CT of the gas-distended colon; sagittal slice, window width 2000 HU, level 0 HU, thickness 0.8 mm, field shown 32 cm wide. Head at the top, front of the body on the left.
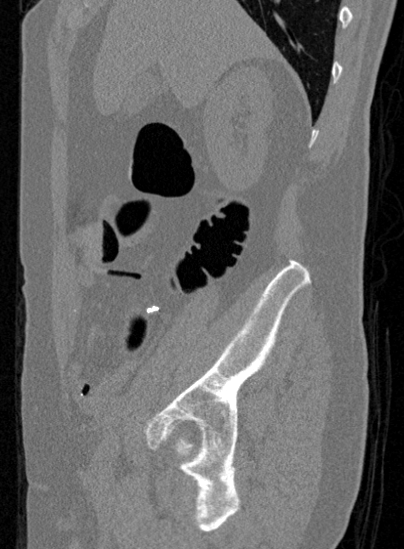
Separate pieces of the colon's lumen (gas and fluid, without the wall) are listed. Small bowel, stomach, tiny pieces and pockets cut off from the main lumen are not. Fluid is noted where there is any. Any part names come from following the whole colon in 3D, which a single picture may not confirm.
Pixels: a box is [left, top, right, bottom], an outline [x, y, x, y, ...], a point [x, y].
Position: prone (lying on the front), as the fluid layers on the front side.
The plane lies 8 cm right of the midline. Colon lumen: 5 pieces.
| Part | Place | Width | Content |
| --- | --- | --- | --- |
| cecum | [81, 220, 117, 261] | 2.6 cm | fluid fills about 65%, untagged (100 HU), up to 20 mm deep, fluid at [81, 222, 105, 261] |
| cecum near the ascending colon | [116, 201, 148, 235] | 2.0 cm | gas |
| sigmoid colon | [128, 319, 144, 346] | 0.9 cm | gas |
| transverse colon near the hepatic flexure | [132, 123, 193, 196] | 4.3 cm | gas |
| ascending colon near the cecum | outline [231, 203, 247, 208, 248, 224, 247, 229, 242, 231, 245, 235, 243, 240, 232, 241, 241, 247, 238, 254, 230, 254, 235, 258, 234, 263, 226, 265, 221, 275, 216, 277, 201, 265, 205, 284, 190, 291, 190, 288, 187, 291, 182, 289, 177, 269, 186, 252, 191, 255, 193, 246, 197, 250, 201, 248, 201, 244, 194, 240, 200, 223, 205, 220, 211, 227, 214, 224, 212, 217, 223, 219, 226, 214, 221, 209] | 2.5 cm | gas |